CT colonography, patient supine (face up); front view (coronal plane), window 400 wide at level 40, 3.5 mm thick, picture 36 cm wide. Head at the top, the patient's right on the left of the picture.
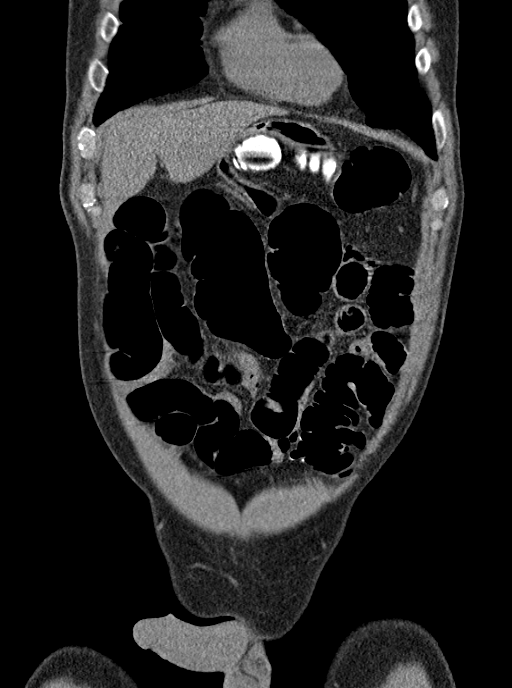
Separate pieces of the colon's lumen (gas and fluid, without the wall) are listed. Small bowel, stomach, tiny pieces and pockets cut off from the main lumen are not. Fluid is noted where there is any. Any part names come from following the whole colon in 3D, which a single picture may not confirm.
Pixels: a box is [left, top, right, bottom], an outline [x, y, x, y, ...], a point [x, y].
8 separate pieces of colon lumen.
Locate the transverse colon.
Transverse colon running into the right colic (hepatic) flexure, near the midline, outline [202, 192, 218, 196, 228, 212, 241, 213, 258, 234, 269, 299, 289, 341, 288, 348, 277, 357, 238, 338, 217, 334, 209, 325, 210, 320, 196, 308, 197, 285, 207, 279, 192, 271, 199, 255, 193, 252, 187, 257, 184, 252, 182, 219, 188, 200], 4.7 cm wide; near the midline, [235, 135, 280, 170], 2.5 cm wide, filled with fluid, contrast-tagged, about 640 HU; on the patient's left, [269, 204, 340, 312], 4.2 cm wide; on the patient's left, [322, 159, 335, 175], 0.9 cm wide, mostly fluid; on the patient's left, [335, 149, 409, 210], 3.3 cm wide.
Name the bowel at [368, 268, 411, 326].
Descending colon, 2.2 cm wide.
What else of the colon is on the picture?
Cecum, on the patient's right, [157, 414, 195, 443], 2.0 cm wide.
Sigmoid colon, on the patient's left, outline [343, 355, 361, 359, 360, 370, 373, 363, 392, 393, 375, 425, 376, 398, 362, 402, 355, 381, 345, 381, 355, 405, 340, 404, 357, 418, 341, 412, 347, 424, 336, 422, 332, 428, 361, 435, 363, 442, 340, 441, 335, 459, 348, 456, 350, 462, 328, 471, 307, 460, 307, 454, 291, 453, 305, 442, 303, 434, 314, 433, 302, 427, 304, 413, 321, 404, 316, 394, 327, 393, 327, 370], 2.2 cm wide.